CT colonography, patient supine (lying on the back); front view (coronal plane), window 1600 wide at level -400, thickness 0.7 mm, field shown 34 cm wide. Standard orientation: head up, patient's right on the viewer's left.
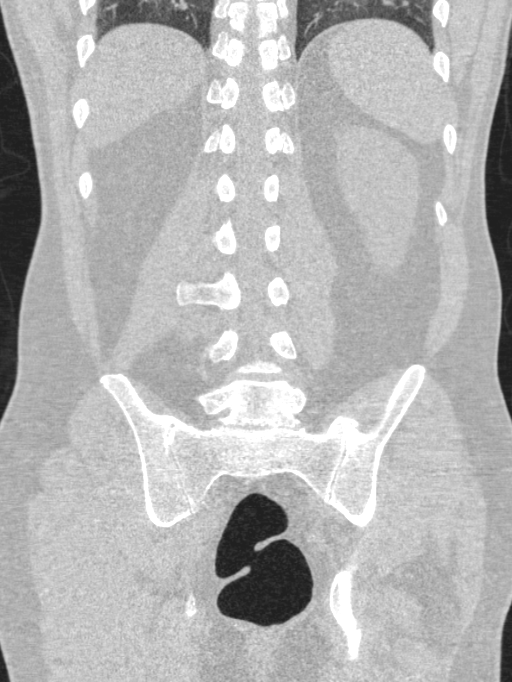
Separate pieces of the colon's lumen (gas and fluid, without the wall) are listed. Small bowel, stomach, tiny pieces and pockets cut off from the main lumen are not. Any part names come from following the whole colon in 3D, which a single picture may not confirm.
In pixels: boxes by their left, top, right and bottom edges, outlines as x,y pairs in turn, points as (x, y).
One piece of colon lumen.
1. Rectum near the sigmoid colon, near the midline: (l=216, t=494, r=311, b=625); 4.3 cm wide; no fluid.